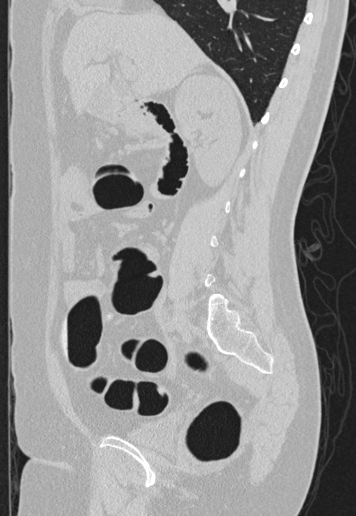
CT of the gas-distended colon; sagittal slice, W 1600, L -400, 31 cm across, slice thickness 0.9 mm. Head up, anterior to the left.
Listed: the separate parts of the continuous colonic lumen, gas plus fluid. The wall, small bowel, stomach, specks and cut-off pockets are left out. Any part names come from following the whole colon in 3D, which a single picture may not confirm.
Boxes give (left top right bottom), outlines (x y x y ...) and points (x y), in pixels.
Patient prone (lying on the front): fluid settles along the anterior wall.
The plane lies 4 cm right of the midline. Colon lumen: 11 pieces.
| Part | Place | Width | Content |
| --- | --- | --- | --- |
| sigmoid colon | (63 297 101 366) | 3.1 cm | 5% of it is fluid, tagged (240 HU), up to 5 mm deep, fluid at (63 324 68 355) |
| sigmoid colon | (92 378 105 391) | 1.1 cm | no fluid |
| transverse colon | (93 175 142 208) | 2.9 cm | filled with gas |
| transverse colon | (98 166 127 173) | 0.5 cm | no fluid |
| sigmoid colon | (105 380 134 409) | 2.2 cm | gas-filled, no fluid |
| cecum | (112 248 162 313) | 3.5 cm | filled with gas |
| sigmoid colon | (122 340 137 358) | 1.0 cm | filled with gas |
| sigmoid colon | (136 339 166 371) | 2.6 cm | gas-filled, no fluid |
| sigmoid colon | (137 382 167 414) | 2.1 cm | no fluid |
| sigmoid colon | (187 354 205 369) | 1.2 cm | gas-filled, no fluid |
| rectum | (187 401 239 459) | 4.3 cm | gas-filled, no fluid |